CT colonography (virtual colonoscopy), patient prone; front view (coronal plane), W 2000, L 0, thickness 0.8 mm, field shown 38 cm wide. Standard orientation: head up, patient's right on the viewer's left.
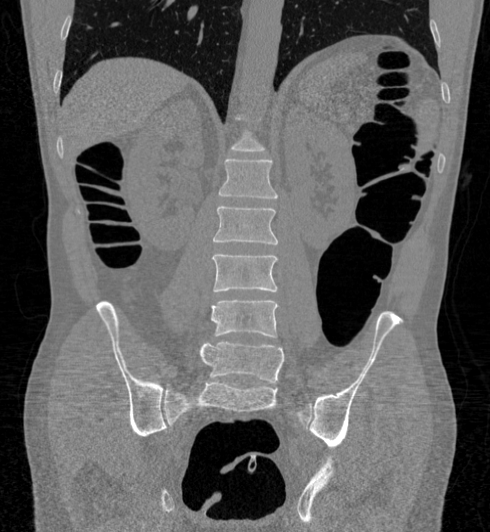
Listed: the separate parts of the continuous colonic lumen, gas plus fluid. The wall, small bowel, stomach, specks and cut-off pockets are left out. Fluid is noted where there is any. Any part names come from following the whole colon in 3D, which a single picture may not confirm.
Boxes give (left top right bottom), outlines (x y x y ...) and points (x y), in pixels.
The open lumen of the colon shows in 13 places.
| Part | Side | Place | Width |
| --- | --- | --- | --- |
| loop of colon | on the patient's right | outline (76 165 117 184 118 189 101 184 78 181 76 175) | 1.1 cm |
| loop of colon | on the patient's right | outline (105 142 111 143 119 151 122 160 119 179 106 176 90 165 77 161 82 152 90 147) | 2.3 cm |
| loop of colon | on the patient's right | outline (80 186 94 188 110 195 120 197 123 201 123 204 100 200 86 200 81 192) | 1.1 cm |
| loop of colon | on the patient's right | (87 205 130 221) | 1.2 cm |
| loop of colon | on the patient's right | (90 224 138 242) | 1.4 cm |
| loop of colon | on the patient's right | (96 246 140 267) | 1.6 cm |
| loop of colon | near the midline | (182 419 285 519) | 3.4 cm |
| loop of colon | on the patient's left | (316 227 391 345) | 4.6 cm |
| loop of colon | on the patient's left | outline (378 104 388 104 411 120 415 142 409 146 414 155 404 155 402 157 408 161 399 163 397 170 359 185 352 147 362 143 355 140 354 136 364 124 386 123 375 119) | 3.5 cm |
| loop of colon | on the patient's left | (356 173 424 241) | 3.9 cm |
| loop of colon | on the patient's left | (378 52 408 68) | 1.4 cm |
| loop of colon | on the patient's left | (378 88 408 99) | 0.9 cm |
| loop of colon | on the patient's left | (379 73 406 85) | 1.1 cm |